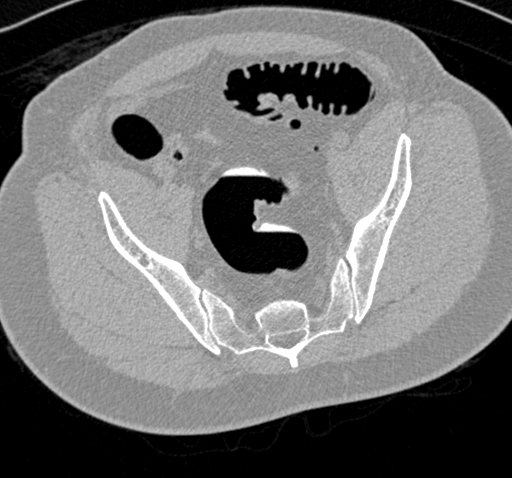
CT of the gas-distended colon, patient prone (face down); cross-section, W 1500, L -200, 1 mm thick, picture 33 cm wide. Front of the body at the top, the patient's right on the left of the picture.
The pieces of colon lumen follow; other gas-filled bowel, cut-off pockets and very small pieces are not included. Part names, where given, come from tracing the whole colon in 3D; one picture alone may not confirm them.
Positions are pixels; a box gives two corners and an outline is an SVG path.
Level: about 8 cm below the iliac crests. Colon lumen: 3 pieces.
| Part | Side | Place | Width | Content |
| --- | --- | --- | --- | --- |
| cecum | on the patient's right | x1=113 y1=115 x2=161 y2=158 | 2.3 cm | filled with gas |
| sigmoid colon near the rectum | across the midline | outline M235 168L263 171L285 188L279 201L257 197L252 200L255 219L250 226L253 232L264 223L294 230L306 246V256L300 265L292 269L277 266L269 272L242 271L218 251L204 221L203 200L223 174Z | 3.1 cm | fluid fills about 10%, tagged bright, near 620 HU, up to 6 mm deep, fluid at x1=223 y1=168 x2=268 y2=177 and x1=256 y1=223 x2=295 y2=233 |
| sigmoid colon | on the patient's left | outline M266 62L280 73L301 63V75L314 62L316 79L323 65L327 71L334 64L336 74L344 63L369 82L367 99L350 113L343 103L336 114L331 101L327 113L321 102L316 109L311 94L301 107L292 92L280 99L266 91L257 94L255 110L270 111L253 114L236 107L240 102L225 94L229 74L237 69L249 79L248 68L257 64L263 71Z | 2.2 cm | gas-filled, no fluid |